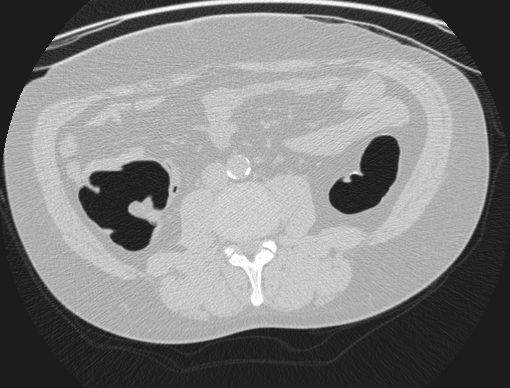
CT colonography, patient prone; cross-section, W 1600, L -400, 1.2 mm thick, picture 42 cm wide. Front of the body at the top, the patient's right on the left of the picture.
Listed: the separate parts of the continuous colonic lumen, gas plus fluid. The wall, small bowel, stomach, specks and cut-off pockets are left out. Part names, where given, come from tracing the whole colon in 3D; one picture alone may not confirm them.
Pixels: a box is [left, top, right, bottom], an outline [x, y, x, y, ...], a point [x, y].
The slice lies about 3 cm above the iliac crests. 2 separate pieces of colon lumen.
| Part | Side | Place | Width | Content |
| --- | --- | --- | --- | --- |
| cecum near the ascending colon | on the patient's right | outline [143, 161, 155, 162, 167, 173, 167, 196, 161, 208, 154, 205, 150, 194, 140, 201, 134, 199, 126, 207, 130, 215, 153, 226, 146, 245, 134, 250, 114, 241, 111, 234, 115, 230, 100, 226, 88, 215, 79, 192, 84, 187, 95, 194, 100, 192, 100, 187, 91, 183, 90, 177, 95, 172, 121, 171, 125, 165] | 3.0 cm | no fluid |
| descending colon | on the patient's left | outline [382, 136, 393, 138, 398, 147, 394, 180, 376, 204, 357, 212, 341, 211, 330, 201, 331, 189, 339, 180, 350, 183, 352, 175, 364, 175, 361, 170, 362, 157, 371, 142] | 2.9 cm | gas only |